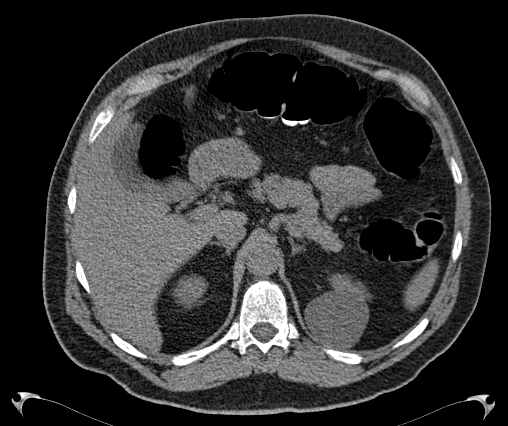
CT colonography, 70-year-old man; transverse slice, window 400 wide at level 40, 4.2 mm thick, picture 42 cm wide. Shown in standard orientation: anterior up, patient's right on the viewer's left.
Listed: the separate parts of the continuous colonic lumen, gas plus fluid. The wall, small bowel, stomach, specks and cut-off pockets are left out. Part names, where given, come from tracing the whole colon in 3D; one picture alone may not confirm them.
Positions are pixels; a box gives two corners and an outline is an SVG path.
Position: supine (face up), as the fluid layers on the posterior side.
Level: about 15 cm above the top of the iliac crests. Colon lumen: 6 pieces.
1. Hepatic flexure, on the patient's right: x1=145 y1=119 x2=182 y2=171; 2.6 cm wide; gas only.
2. Transverse colon, on the patient's right: x1=213 y1=71 x2=225 y2=97; 0.9 cm wide; gas-filled, no fluid.
3. Transverse colon, near the midline: x1=230 y1=53 x2=356 y2=125; 4.2 cm wide; a little fluid, tagged bright, near 460 HU, up to 7 mm deep, fluid at x1=283 y1=118 x2=307 y2=125.
4. Descending colon near the left colic (splenic) flexure, on the patient's left: outline M385 222L396 223L402 230L408 231L413 246L423 252L417 257L394 260L392 253L388 251L384 259L379 258L374 253L375 245L372 244L369 249L362 244V241L366 232Z; 2.4 cm wide; filled with gas.
5. Transverse colon near the left colic (splenic) flexure, on the patient's left: x1=365 y1=99 x2=430 y2=172; 4.4 cm wide; filled with gas.
6. Descending colon, on the patient's left: x1=418 y1=222 x2=441 y2=242; 1.6 cm wide; gas only.